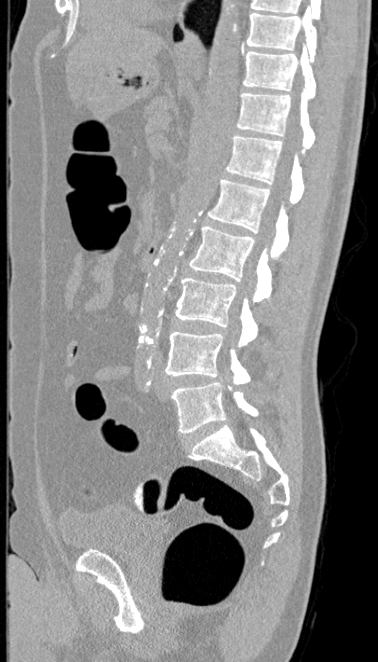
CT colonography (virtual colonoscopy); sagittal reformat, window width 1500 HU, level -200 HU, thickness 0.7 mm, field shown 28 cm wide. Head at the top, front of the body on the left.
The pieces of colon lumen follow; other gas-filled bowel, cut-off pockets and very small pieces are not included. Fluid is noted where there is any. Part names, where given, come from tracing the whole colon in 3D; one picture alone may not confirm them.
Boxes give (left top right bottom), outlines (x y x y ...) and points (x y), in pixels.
The fluid lies against the front wall of the bowel, so the patient is prone (face down).
The plane lies in the midline. 7 separate pieces of colon lumen.
1. Colon: (67 153 130 249); 3.2 cm wide.
2. Colon: (73 121 108 151); 2.2 cm wide.
3. Colon: (76 384 105 419); 2.0 cm wide.
4. Colon: outline (109 419 113 420 113 424 115 426 122 425 134 432 137 444 133 450 118 450 106 440 102 427); 1.8 cm wide.
5. Colon: (135 481 158 512); 1.7 cm wide; about 35% fluid, contrast-tagged, about 470 HU, up to 8 mm deep, fluid at (135 484 145 510).
6. Colon: (162 524 243 605); 5.5 cm wide.
7. Colon: outline (182 467 201 470 243 496 252 510 249 524 243 528 228 525 221 514 212 514 205 509 204 496 192 500 181 492 175 504 165 508 172 475); 2.3 cm wide.